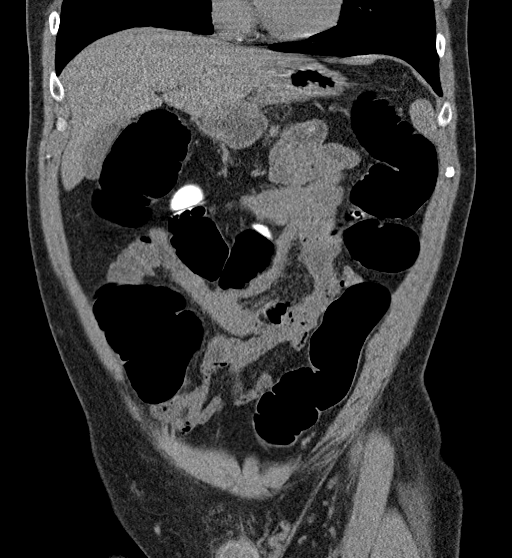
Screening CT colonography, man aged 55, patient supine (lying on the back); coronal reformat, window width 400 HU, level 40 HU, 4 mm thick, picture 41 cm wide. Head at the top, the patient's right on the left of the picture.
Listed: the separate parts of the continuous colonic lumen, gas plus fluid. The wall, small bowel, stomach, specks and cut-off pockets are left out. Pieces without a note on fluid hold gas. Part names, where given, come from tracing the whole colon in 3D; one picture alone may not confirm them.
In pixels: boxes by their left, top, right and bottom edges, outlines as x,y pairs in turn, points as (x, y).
The open lumen of the colon shows in 7 places.
Loop of colon, on the patient's right, at outline (130,285,174,293,183,304,173,314,178,316,185,311,198,323,198,341,188,355,180,384,156,402,143,399,133,385,127,366,135,357,122,358,94,308,102,296): 5.5 cm wide. Loop of colon, on the patient's right, at outline (155,111,174,116,178,127,188,134,185,154,174,162,179,166,174,182,164,194,139,194,138,199,144,204,138,207,146,210,145,217,134,224,124,223,97,204,98,195,104,193,104,164,126,129,145,122,142,117): 5.1 cm wide. Loop of colon, on the patient's right, at outline (187,186,195,186,201,195,199,202,190,207,208,213,204,220,213,225,227,249,216,278,194,272,178,255,178,248,172,242,178,234,170,226,174,223,171,219,174,210,172,202,177,193): 3.6 cm wide, about 25% fluid, tagged (760 HU), fluid at (l=171, t=186, r=208, b=230). Loop of colon, near the midline, at outline (247,233,255,233,269,242,270,252,267,262,261,269,257,269,252,277,244,279,241,285,224,286,220,280,231,258,232,251,238,240): 2.8 cm wide, gas-filled; some tagged residue lies along the wall. Loop of colon, on the patient's left, at outline (362,284,382,288,387,302,359,346,346,391,323,408,314,404,314,421,292,432,288,442,268,439,259,432,255,419,262,415,258,409,262,397,266,393,276,396,273,388,288,373,309,369,315,375,323,371,311,358,312,337,329,306,348,289): 3.8 cm wide. Loop of colon, on the patient's left, at (l=346, t=221, r=417, b=271): 3.5 cm wide. Loop of colon, on the patient's left, at (l=353, t=101, r=436, b=217): 3.7 cm wide.